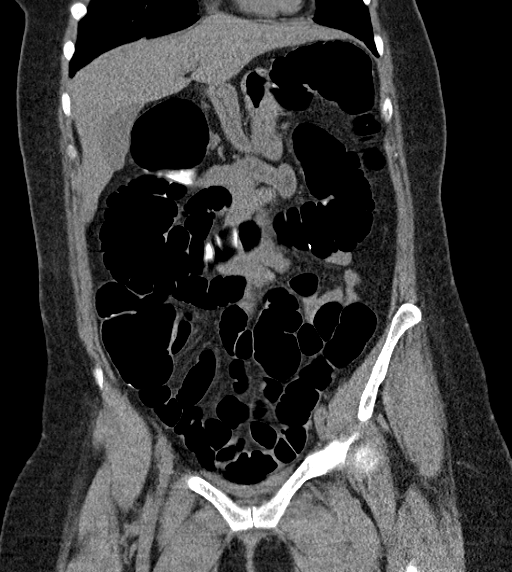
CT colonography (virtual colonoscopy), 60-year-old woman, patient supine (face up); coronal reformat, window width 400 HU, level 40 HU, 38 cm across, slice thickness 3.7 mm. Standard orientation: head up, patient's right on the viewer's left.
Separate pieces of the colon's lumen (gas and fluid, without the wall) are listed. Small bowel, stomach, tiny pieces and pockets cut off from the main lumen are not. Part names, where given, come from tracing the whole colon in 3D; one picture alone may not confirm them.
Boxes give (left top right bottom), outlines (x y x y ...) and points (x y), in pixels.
Colon lumen: 9 pieces.
1. Cecum, on the patient's right: (98 283 173 387); 4.2 cm wide; no fluid.
2. Transverse colon, on the patient's right: outline (146 179 166 183 163 192 148 191 146 200 162 198 175 206 170 224 160 234 163 244 167 244 173 228 181 227 188 237 181 250 183 254 190 256 193 239 202 247 200 266 188 270 181 281 175 278 170 292 154 290 154 281 149 291 140 292 129 286 131 276 122 282 105 263 105 254 113 251 103 249 101 238 103 225 114 222 106 217 108 209 115 208 109 200); 3.8 cm wide; gas-filled, no fluid.
3. Hepatic flexure running into the ascending colon, on the patient's right: (132 102 207 167); 4.5 cm wide; filled with gas.
4. Transverse colon near the hepatic flexure, on the patient's right: (167 184 182 197); 0.9 cm wide; gas, with bright residue at its wall.
5. Sigmoid colon, near the midline: (255 291 300 378); 2.8 cm wide; no fluid.
6. Splenic flexure running into the transverse colon, on the patient's left: (271 42 371 112); 3.6 cm wide; filled with gas.
7. Transverse colon, on the patient's left: outline (302 126 322 130 345 153 352 153 357 159 353 170 360 170 368 185 360 191 369 191 373 204 371 209 363 209 371 215 369 228 359 240 353 237 352 248 339 248 332 237 335 248 319 255 309 241 306 246 295 244 277 230 279 220 285 227 289 225 288 214 292 210 303 225 301 210 306 204 313 204 317 210 319 204 326 208 337 199 334 193 319 197 311 192 295 144 296 132); 3.5 cm wide; gas-filled, no fluid.
8. Sigmoid colon, on the patient's left: outline (316 362 323 362 328 366 327 375 329 379 321 388 315 385 311 386 317 394 317 398 312 406 306 409 305 412 308 415 303 422 295 423 284 420 278 412 278 405 283 404 282 397 287 396 287 388 300 379 306 369); 1.9 cm wide; gas only.
9. Junction of the sigmoid and descending colon, on the patient's left: outline (353 305 362 305 373 313 375 320 373 329 370 335 362 341 361 349 354 357 344 363 336 364 328 358 326 351 339 325 343 324 341 320 343 311); 2.3 cm wide; gas-filled, no fluid.